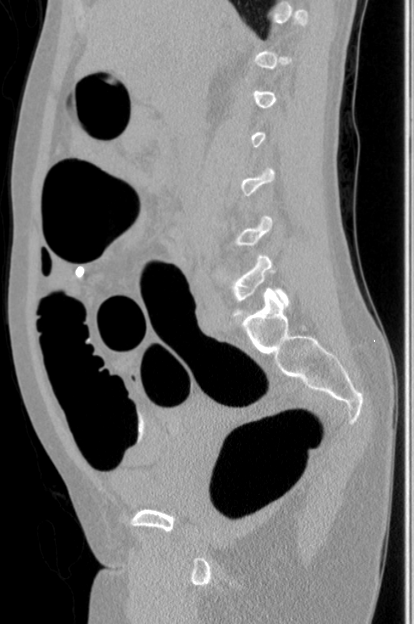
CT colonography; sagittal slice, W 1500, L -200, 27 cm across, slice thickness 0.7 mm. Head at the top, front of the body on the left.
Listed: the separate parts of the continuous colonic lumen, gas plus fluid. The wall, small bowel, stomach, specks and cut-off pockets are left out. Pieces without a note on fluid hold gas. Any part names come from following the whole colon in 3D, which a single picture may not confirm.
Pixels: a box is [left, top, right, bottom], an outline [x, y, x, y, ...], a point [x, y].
The fluid lies against the posterior wall of the bowel, so the patient is supine (lying on the back).
The plane lies 2 cm right of the midline. Colon lumen: 7 pieces.
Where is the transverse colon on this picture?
Outline [59, 292, 77, 300, 84, 309, 84, 343, 90, 344, 91, 354, 103, 362, 97, 370, 107, 370, 110, 376, 119, 377, 126, 397, 140, 407, 142, 436, 124, 449, 111, 469, 96, 469, 85, 458, 46, 369, 40, 342, 42, 332, 37, 325, 41, 315, 37, 313, 43, 298], 4.4 cm wide, under 5% fluid, tagged bright, near 330 HU, up to 6 mm deep, fluid at [135, 407, 143, 441]; [76, 73, 129, 139], 3.3 cm wide.
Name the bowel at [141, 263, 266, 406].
Sigmoid colon, 3.5 cm wide.
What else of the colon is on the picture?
Cecum, [42, 159, 138, 262], 5.5 cm wide.
Sigmoid colon, [98, 296, 145, 351], 3.0 cm wide.
Sigmoid colon, [141, 344, 189, 405], 2.9 cm wide.
Rectum near the sigmoid colon, outline [292, 410, 312, 415, 321, 429, 320, 441, 306, 450, 302, 472, 285, 492, 258, 509, 236, 517, 224, 514, 214, 504, 210, 487, 225, 439, 243, 425], 5.2 cm wide.